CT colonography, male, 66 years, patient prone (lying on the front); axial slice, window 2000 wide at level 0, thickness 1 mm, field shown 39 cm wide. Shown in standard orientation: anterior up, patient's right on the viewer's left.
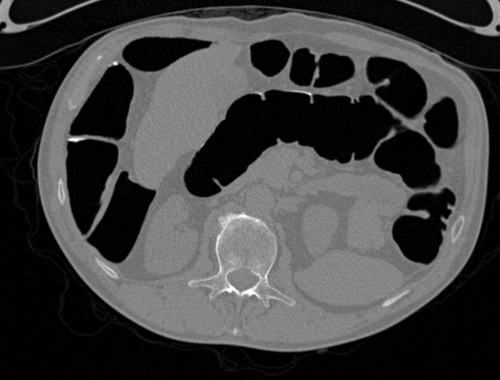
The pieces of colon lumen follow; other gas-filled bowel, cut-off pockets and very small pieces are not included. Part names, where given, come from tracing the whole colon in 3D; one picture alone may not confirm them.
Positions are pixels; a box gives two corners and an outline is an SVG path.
Level: about 10 cm above the iliac crests. The open lumen of the colon shows in 6 places.
| Part | Side | Place | Width | Content |
| --- | --- | --- | --- | --- |
| colonic loop | on the patient's right | x1=67 y1=140 x2=117 y2=233 | 3.5 cm | gas-filled; some tagged residue lies along the wall |
| colonic loop | on the patient's right | outline M119 64L128 72L132 82V95L121 137L71 134V125L108 68Z | 3.3 cm | no fluid |
| colonic loop | on the patient's right | outline M122 172L127 173L126 178L131 182L155 192L131 248L122 260L116 262L106 258L88 238L103 218Z | 3.2 cm | filled with gas |
| colonic loop | on the patient's right | outline M157 37L184 38L210 43L208 46L192 50L156 70L137 68L124 58V49L133 41Z | 2.6 cm | no fluid |
| colonic loop | across the midline | outline M271 90L305 94L310 104L313 95L345 96L351 104L370 96L399 121L404 128L399 132L410 130L426 140L439 177L412 187L376 163L378 148L398 132L392 125L368 155L356 159L352 151L345 162L297 139L277 137L227 184L212 177L219 191L192 193L185 173L231 105L250 94L264 101Z | 4.5 cm | gas, with bright residue at its wall |
| colonic loop | on the patient's left | outline M444 189L452 193L454 201L453 204L446 203V208L450 211L447 217H439L445 228L440 229L441 241L437 252L426 263L410 259L394 239V224L402 216L428 219L430 212L425 208H409V200L415 195H438Z | 3.2 cm | no fluid |